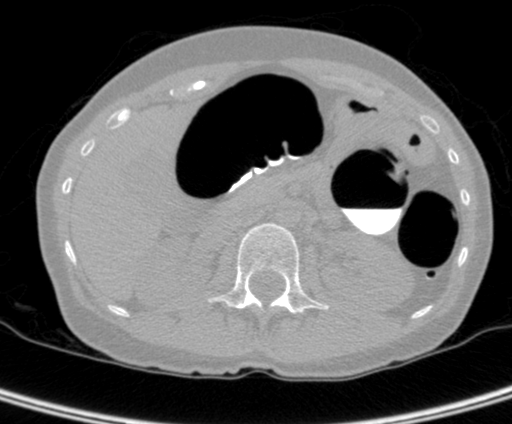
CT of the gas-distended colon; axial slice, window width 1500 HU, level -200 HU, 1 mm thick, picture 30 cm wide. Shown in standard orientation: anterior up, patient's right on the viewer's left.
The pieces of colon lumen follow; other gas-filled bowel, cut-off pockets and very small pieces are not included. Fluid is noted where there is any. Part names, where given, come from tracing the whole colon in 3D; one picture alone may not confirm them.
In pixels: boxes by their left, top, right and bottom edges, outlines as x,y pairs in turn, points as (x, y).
The fluid lies against the posterior wall of the bowel, so the patient is supine (lying on the back).
Height: about 11 cm above the top of the iliac crests. Colon lumen: 3 pieces.
Hepatic flexure, across the midline, at (l=177, t=75, r=322, b=197): 5.3 cm wide, 5% of it is fluid, contrast-tagged, about 590 HU, fluid at (l=232, t=152, r=302, b=187). Transverse colon, on the patient's left, at (l=332, t=150, r=406, b=234): 3.4 cm wide, about 25% fluid, tagged bright, near 950 HU, up to 17 mm deep, fluid at (l=340, t=206, r=400, b=234). Descending colon, on the patient's left, at (l=399, t=192, r=457, b=266): 3.2 cm wide.